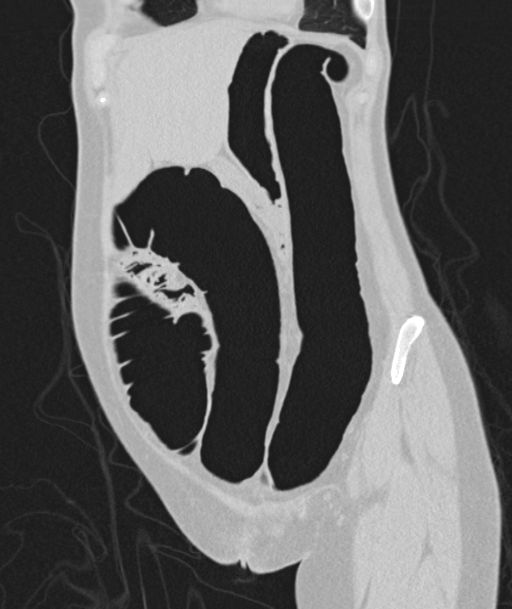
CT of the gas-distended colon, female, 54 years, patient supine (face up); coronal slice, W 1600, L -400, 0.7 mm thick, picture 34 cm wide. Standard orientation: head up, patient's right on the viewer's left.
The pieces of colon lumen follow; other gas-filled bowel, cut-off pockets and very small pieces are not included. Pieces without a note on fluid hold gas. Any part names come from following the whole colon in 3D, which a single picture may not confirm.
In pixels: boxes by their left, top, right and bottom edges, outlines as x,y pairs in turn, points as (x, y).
5 separate pieces of colon lumen.
Cecum, on the patient's right, at (l=111, t=295, r=210, b=454): 4.8 cm wide. Right colic (hepatic) flexure, on the patient's right, at (l=114, t=215, r=127, b=248): 0.7 cm wide. Transverse colon running into the right colic (hepatic) flexure, near the midline, at outline (171,167,182,168,185,176,191,169,204,169,222,188,235,194,261,232,272,260,279,309,277,384,264,432,262,461,251,476,238,482,217,476,201,458,220,348,205,296,208,291,183,273,177,260,172,262,167,255,153,251,152,228,146,246,135,246,116,213,118,205,148,175): 5.8 cm wide. Upper cecum or lowest ascending colon, on the patient's right, at (l=116, t=283, r=137, b=296): 0.9 cm wide. Transverse colon near the splenic flexure, on the patient's left, at outline (297,45,314,45,336,52,347,68,341,79,331,78,327,72,331,57,327,56,319,72,329,86,339,122,341,155,353,210,354,266,367,322,371,362,356,410,326,466,309,482,278,489,268,465,269,447,280,422,304,334,297,315,291,213,274,131,272,85,281,58): 4.8 cm wide.